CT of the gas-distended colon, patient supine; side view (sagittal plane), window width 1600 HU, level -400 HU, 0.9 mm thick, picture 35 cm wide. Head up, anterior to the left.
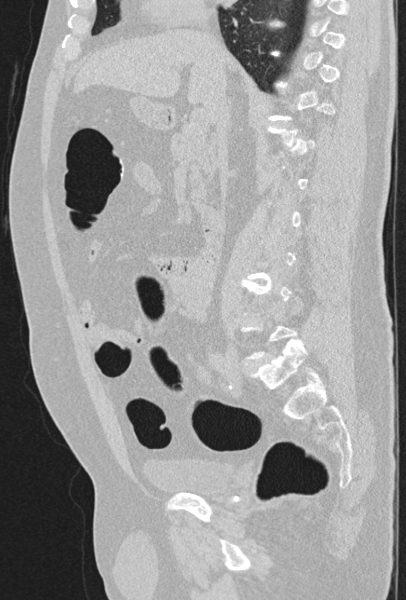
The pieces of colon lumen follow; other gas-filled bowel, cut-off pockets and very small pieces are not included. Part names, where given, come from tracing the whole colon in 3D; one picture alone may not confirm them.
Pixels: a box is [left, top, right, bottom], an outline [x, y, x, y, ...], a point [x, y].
The plane lies 2 cm right of the midline. The open lumen of the colon shows in 7 places.
Transverse colon at [65, 129, 120, 228]: 4.3 cm wide, gas-filled, no fluid. Sigmoid colon at [95, 342, 130, 376]: 2.5 cm wide, gas-filled, no fluid. Sigmoid colon at [127, 399, 170, 448]: 2.6 cm wide, gas-filled, no fluid. Sigmoid colon at [137, 278, 163, 318]: 1.9 cm wide, no fluid. Sigmoid colon at outline [154, 348, 161, 348, 166, 356, 166, 359, 176, 366, 176, 370, 179, 376, 179, 381, 177, 382, 177, 384, 180, 387, 175, 388, 177, 384, 176, 383, 173, 383, 171, 386, 168, 385, 158, 374, 151, 359, 151, 351]: 1.5 cm wide, no fluid. Sigmoid colon at [192, 401, 260, 450]: 3.9 cm wide, filled with gas. Rectum at [257, 443, 327, 498]: 3.9 cm wide, filled with gas.